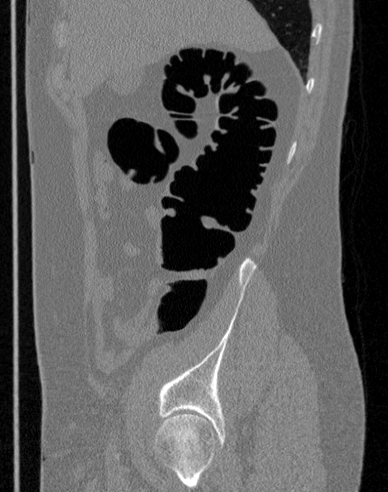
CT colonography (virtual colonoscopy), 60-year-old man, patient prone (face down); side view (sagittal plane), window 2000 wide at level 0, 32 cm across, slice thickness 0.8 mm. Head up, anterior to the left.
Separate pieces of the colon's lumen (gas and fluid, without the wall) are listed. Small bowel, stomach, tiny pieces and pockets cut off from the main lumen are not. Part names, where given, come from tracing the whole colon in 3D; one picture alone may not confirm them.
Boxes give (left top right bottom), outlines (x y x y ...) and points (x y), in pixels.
The plane lies 9 cm right of the midline. 3 separate pieces of colon lumen.
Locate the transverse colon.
(108 118 178 183), 3.6 cm wide, no fluid; (176 120 196 137), 1.3 cm wide, no fluid.
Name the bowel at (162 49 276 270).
Stretch from the hepatic flexure to the cecum, 4.7 cm wide, filled with gas.